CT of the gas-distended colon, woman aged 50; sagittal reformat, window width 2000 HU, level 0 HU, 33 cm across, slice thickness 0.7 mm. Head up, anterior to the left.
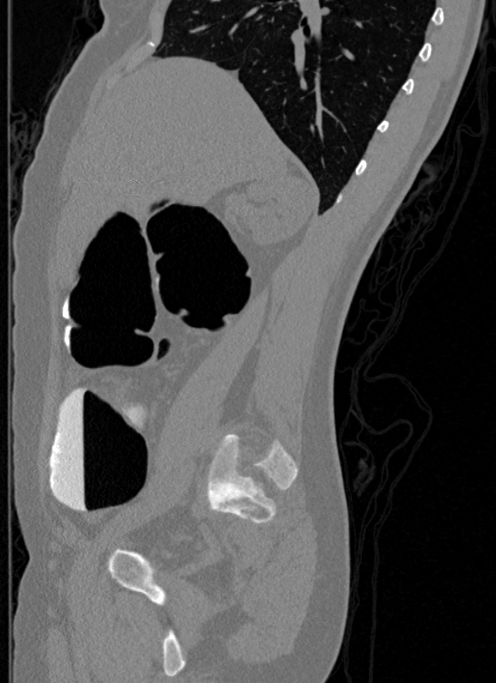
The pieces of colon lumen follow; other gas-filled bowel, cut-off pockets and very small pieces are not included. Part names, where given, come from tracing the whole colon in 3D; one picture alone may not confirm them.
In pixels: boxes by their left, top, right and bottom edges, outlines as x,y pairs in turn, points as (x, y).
The fluid lies against the front wall of the bowel, so the patient is prone (lying on the front).
The plane lies 4 cm right of the midline. The open lumen of the colon shows in 3 places.
| Part | Place | Width | Content |
| --- | --- | --- | --- |
| cecum | (l=50, t=389, r=146, b=509) | 6.2 cm | 40% of it is fluid, contrast-tagged, about 600 HU, up to 26 mm deep, fluid at (l=50, t=389, r=88, b=509) |
| transverse colon | (l=63, t=212, r=155, b=367) | 5.0 cm | a little fluid, tagged bright, near 1180 HU, up to 6 mm deep, fluid at (l=63, t=300, r=71, b=319) and (l=65, t=325, r=72, b=346) |
| right colic (hepatic) flexure running into the ascending colon | (l=147, t=205, r=249, b=329) | 5.5 cm | no fluid |